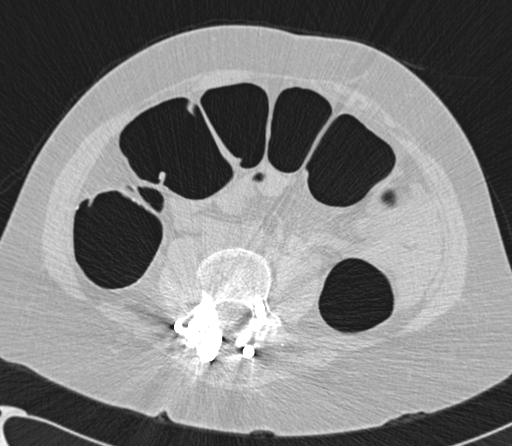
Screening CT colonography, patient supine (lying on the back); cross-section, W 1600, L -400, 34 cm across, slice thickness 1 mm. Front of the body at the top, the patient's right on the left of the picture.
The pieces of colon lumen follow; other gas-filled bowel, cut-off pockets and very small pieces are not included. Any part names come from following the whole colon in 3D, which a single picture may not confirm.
Positions are pixels; a box gives two corners and an outline is an SVG path.
Level: about 2 cm above the iliac crests. Colon lumen: 7 pieces.
1. Loop of colon, on the patient's right: x1=74 y1=191 x2=161 y2=288; 5.5 cm wide; no fluid.
2. Loop of colon, on the patient's right: outline M176 98L187 100L185 108L193 116L197 106L219 153L231 168L230 178L202 198L185 197L165 185L163 170L157 175L158 182L140 177L120 147V136L127 125L147 110Z; 4.4 cm wide; no fluid.
3. Loop of colon, on the patient's right: x1=138 y1=187 x2=162 y2=210; 0.9 cm wide; filled with gas.
4. Loop of colon, near the midline: x1=201 y1=83 x2=267 y2=167; 3.8 cm wide; filled with gas.
5. Loop of colon, on the patient's left: x1=268 y1=88 x2=330 y2=171; 3.4 cm wide; no fluid.
6. Loop of colon, on the patient's left: x1=306 y1=115 x2=394 y2=205; 4.6 cm wide; no fluid.
7. Loop of colon, on the patient's left: x1=319 y1=259 x2=392 y2=331; 4.5 cm wide; gas only.
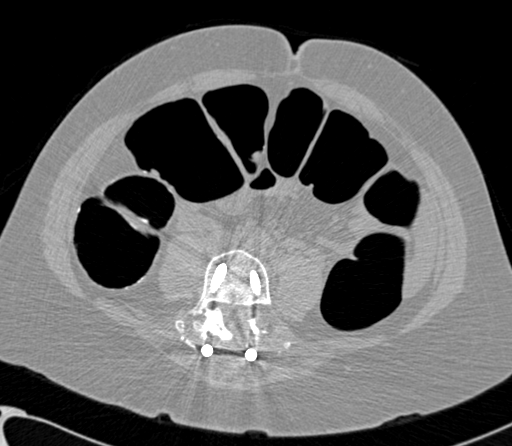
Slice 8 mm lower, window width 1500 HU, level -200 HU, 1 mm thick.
Colon lumen: 8 pieces.
1. Loop of colon, on the patient's right: outline M90 198L115 211L146 238L150 235L158 239L148 268L130 284L108 287L98 283L80 261L74 240L75 226L82 204Z; 4.2 cm wide; gas, with bright residue at its wall.
2. Loop of colon, on the patient's right: outline M133 176L153 179L171 194L173 208L163 226L154 227L147 217L138 215L120 201H114L106 196L105 191L109 186Z; 2.6 cm wide; gas-filled, no fluid.
3. Loop of colon, on the patient's right: outline M183 99L197 103L237 167L243 180L230 193L206 201L186 199L157 169L141 168L127 146L125 137L140 117L158 106Z; 4.8 cm wide; gas only.
4. Loop of colon, near the midline: outline M238 85L257 87L267 99V111L262 124L263 144L248 158L255 166L253 172L247 170L231 139L208 112L202 100L210 91Z; 3.4 cm wide; no fluid.
5. Loop of colon, on the patient's left: x1=268 y1=88 x2=323 y2=176; 3.0 cm wide; gas only.
6. Loop of colon, on the patient's left: outline M334 110L357 120L367 136L383 148L387 159L351 197L331 203L315 196L314 184L303 183L299 175Z; 4.2 cm wide; no fluid.
7. Loop of colon, on the patient's left: x1=321 y1=233 x2=403 y2=329; 4.4 cm wide; gas-filled, no fluid.
8. Loop of colon, on the patient's left: x1=364 y1=171 x2=418 y2=225; 3.1 cm wide; gas only.
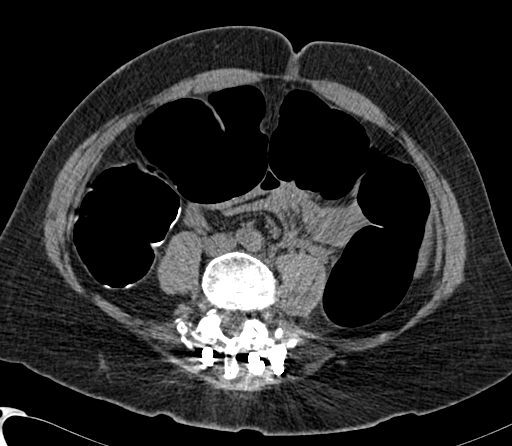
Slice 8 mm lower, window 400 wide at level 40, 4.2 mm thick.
4 separate pieces of colon lumen.
1. Loop of colon, on the patient's right: x1=74 y1=167 x2=178 y2=285; 4.5 cm wide; gas-filled; some tagged residue lies along the wall.
2. Loop of colon, near the midline: x1=139 y1=87 x2=266 y2=202; 4.8 cm wide; gas-filled, no fluid.
3. Loop of colon, on the patient's left: x1=270 y1=92 x2=374 y2=197; 5.1 cm wide; gas-filled, no fluid.
4. Loop of colon, on the patient's left: outline M383 159L412 167L427 198V212L411 277L400 299L368 321L344 324L326 311L324 295L333 269L353 237L368 227H388L372 221L358 199L366 177Z; 4.8 cm wide; gas only.